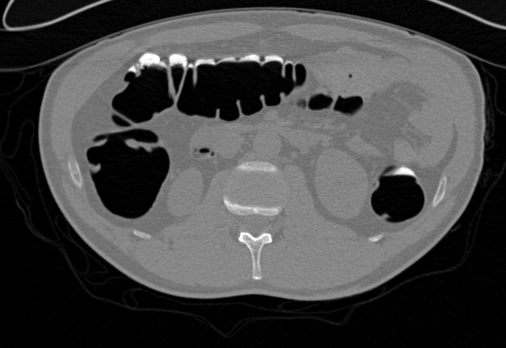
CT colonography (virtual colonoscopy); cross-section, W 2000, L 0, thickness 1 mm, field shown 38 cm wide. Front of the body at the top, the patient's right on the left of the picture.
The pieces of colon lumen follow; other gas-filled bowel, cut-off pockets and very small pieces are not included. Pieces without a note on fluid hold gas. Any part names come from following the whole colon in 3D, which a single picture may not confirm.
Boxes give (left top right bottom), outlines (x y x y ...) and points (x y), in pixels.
Position: prone, as the fluid layers on the front side.
Level: about 9 cm above the iliac crests. Colon lumen: 3 pieces.
1. Ascending colon, on the patient's right: (87 130 168 217); 4.5 cm wide.
2. Transverse colon, on the patient's right: outline (146 52 156 54 162 61 179 53 189 63 227 56 276 55 290 62 294 84 298 64 305 75 287 94 280 91 276 104 268 105 261 93 261 107 252 113 244 113 237 98 238 116 227 120 220 117 218 107 214 116 181 111 177 104 188 69 182 69 176 91 169 65 163 71 171 105 136 122 112 103 130 83 125 80 129 68); 3.7 cm wide; 15% of it is fluid, contrast-tagged, about 710 HU, fluid at outline (146 52 156 54 162 61 168 61 171 54 174 53 182 54 189 63 199 59 218 60 227 56 241 57 255 54 260 58 276 55 290 63 286 65 277 61 270 61 260 66 257 62 253 61 220 62 216 65 200 64 191 69 177 67 176 65 175 67 169 65 163 69 158 66 156 68 147 68 145 66 139 75 135 72 128 72 129 68).
3. Descending colon, on the patient's left: (372 167 423 221); 3.1 cm wide; about 10% fluid, tagged bright, near 880 HU, up to 8 mm deep, fluid at (392 167 414 177).